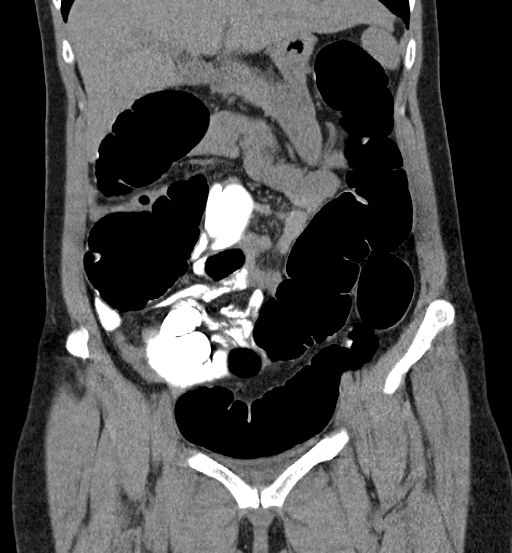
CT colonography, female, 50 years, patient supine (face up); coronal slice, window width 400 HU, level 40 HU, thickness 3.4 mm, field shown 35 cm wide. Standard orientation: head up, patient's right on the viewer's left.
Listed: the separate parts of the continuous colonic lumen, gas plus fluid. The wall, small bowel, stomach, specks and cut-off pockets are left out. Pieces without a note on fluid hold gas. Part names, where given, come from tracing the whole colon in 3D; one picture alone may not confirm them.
Positions are pixels; a box gives two corners and an outline is an SVG path.
Colon lumen: 10 pieces.
1. Cecum near the ascending colon, on the patient's right: outline M199 176L205 180L206 196L199 221L193 223L198 233L184 257L185 270L178 271L172 283L159 295L146 299L142 307H114L90 280L85 265L87 256L91 257L90 266L103 256L90 244L93 229L115 214H147L156 222L153 207L159 198L174 204L169 188Z; 5.2 cm wide; gas-filled; some tagged residue lies along the wall.
2. Hepatic flexure running into the ascending colon, on the patient's right: outline M172 92L190 95L203 106L206 123L200 137L182 156L170 159L165 171L151 181L134 185L116 176L110 181L121 187H105L97 172L100 149L108 136L116 137L113 126L119 115L127 111L135 114L134 105L147 96Z; 4.4 cm wide.
3. Transverse colon, on the patient's right: outline M179 308L193 309L207 316L208 320H203L183 336L203 334L211 359L216 353H222L224 364L221 375L182 385L160 375L151 363L148 355L151 340L159 335L166 316Z; 3.2 cm wide; fluid-filled, almost no gas, contrast-tagged, about 930 HU.
4. Sigmoid colon, across the midline: outline M357 330L366 331L372 349L354 366L340 368L331 413L309 437L275 451L235 456L189 440L181 431L176 405L187 393L214 387L228 390L232 398L225 410L229 413L235 402L245 405V422L250 424L256 402L272 390L284 387L305 367H311L322 350L334 346L353 350L356 340L352 334Z; 3.9 cm wide.
5. Cecum, near the midline: x1=198 y1=251 x2=242 y2=277; 1.4 cm wide; 20% of it is fluid, near 190 HU, fluid at x1=198 y1=259 x2=211 y2=274.
6. Cecum, near the midline: x1=201 y1=183 x2=253 y2=249; 3.0 cm wide; filled with fluid, tagged (750 HU).
7. Sigmoid colon, near the midline: x1=232 y1=350 x2=257 y2=373; 1.4 cm wide.
8. Transverse colon, on the patient's left: outline M381 139L400 157V165L389 171L403 170L409 230L387 250L373 249L363 237L367 253L359 261L343 253L342 260L357 266L349 289L338 291L350 299L343 323L321 341L309 333L311 344L302 341L304 348L293 357H274L255 339L262 308L271 299L278 303V288L293 280L287 271L290 254L322 208L347 192L370 205L358 186L349 184L355 169L349 151L354 143Z; 4.0 cm wide.
9. Descending colon running into the splenic flexure, on the patient's left: x1=316 y1=41 x2=391 y2=134; 4.0 cm wide.
10. Sigmoid-descending junction, on the patient's left: x1=358 y1=254 x2=411 y2=326; 3.5 cm wide.